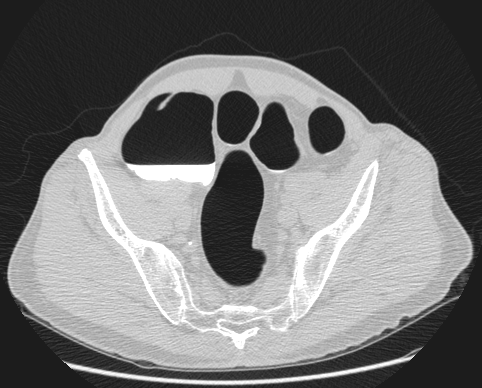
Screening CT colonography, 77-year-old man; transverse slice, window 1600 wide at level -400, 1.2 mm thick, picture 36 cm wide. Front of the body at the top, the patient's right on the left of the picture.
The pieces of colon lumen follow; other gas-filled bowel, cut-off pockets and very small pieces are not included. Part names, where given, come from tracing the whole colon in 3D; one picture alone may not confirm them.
Pixels: a box is [left, top, right, bottom], an outline [x, y, x, y, ...], a point [x, y].
The fluid lies against the posterior wall of the bowel, so the patient is supine (lying on the back).
The slice lies about 8 cm below the iliac crests. The open lumen of the colon shows in 5 places.
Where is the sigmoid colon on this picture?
Near the midline, [217, 91, 258, 143], 2.9 cm wide, gas only; on the patient's left, outline [272, 103, 282, 107, 292, 128, 292, 140, 298, 153, 294, 162, 280, 172, 273, 171, 262, 162, 250, 145, 251, 138, 261, 126, 264, 112], 3.0 cm wide, filled with gas; on the patient's left, [309, 107, 343, 152], 2.5 cm wide, no fluid.
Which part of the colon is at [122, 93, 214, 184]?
Cecum, 5.3 cm wide, 20% of it is fluid, tagged bright, near 1050 HU, up to 17 mm deep, fluid at [127, 162, 214, 184].
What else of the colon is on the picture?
Upper rectum or lowest sigmoid colon, near the midline, [201, 151, 264, 284], 4.1 cm wide, filled with gas.